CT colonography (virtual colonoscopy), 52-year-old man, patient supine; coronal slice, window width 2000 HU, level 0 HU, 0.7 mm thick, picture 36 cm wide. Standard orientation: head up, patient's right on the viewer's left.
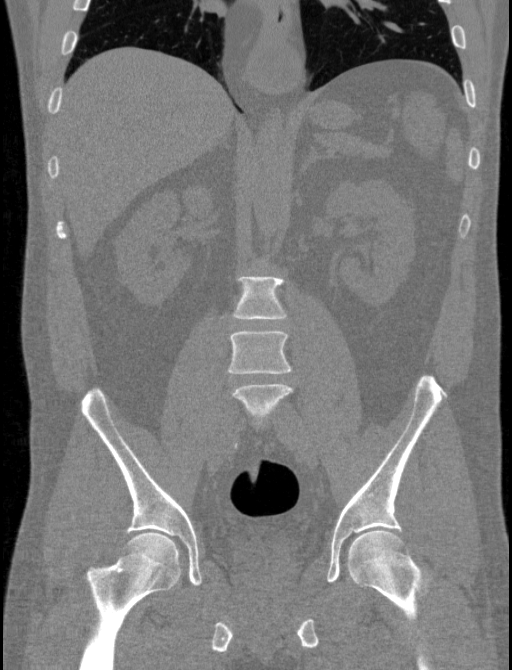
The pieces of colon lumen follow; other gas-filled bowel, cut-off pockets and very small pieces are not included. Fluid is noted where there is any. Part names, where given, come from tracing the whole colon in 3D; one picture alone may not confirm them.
Pixels: a box is [left, top, right, bottom], an outline [x, y, x, y, ...], a point [x, y].
Colon lumen: 2 pieces.
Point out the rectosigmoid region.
Near the midline, [231, 461, 298, 515], 3.0 cm wide.
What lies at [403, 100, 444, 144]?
Descending colon near the splenic flexure, 2.8 cm wide, filled with fluid, untagged (40 HU).